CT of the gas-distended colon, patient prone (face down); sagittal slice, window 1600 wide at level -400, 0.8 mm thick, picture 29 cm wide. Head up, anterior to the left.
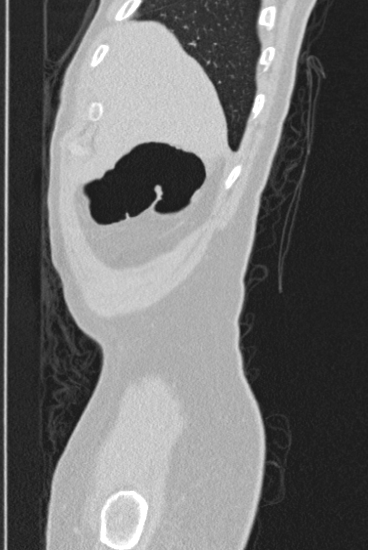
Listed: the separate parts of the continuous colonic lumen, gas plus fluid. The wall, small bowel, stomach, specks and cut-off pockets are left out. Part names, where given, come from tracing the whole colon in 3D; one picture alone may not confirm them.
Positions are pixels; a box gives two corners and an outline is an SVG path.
The plane lies 13 cm right of the midline. The open lumen of the colon shows in one place.
1. Colonic loop: outline M150 142L167 144L198 158L204 169L201 184L186 205L161 212L155 207L163 191L156 183L155 198L137 214L131 216L126 211L124 218L117 221L98 222L91 214L85 186L114 169L136 146Z; 3.7 cm wide; filled with gas.